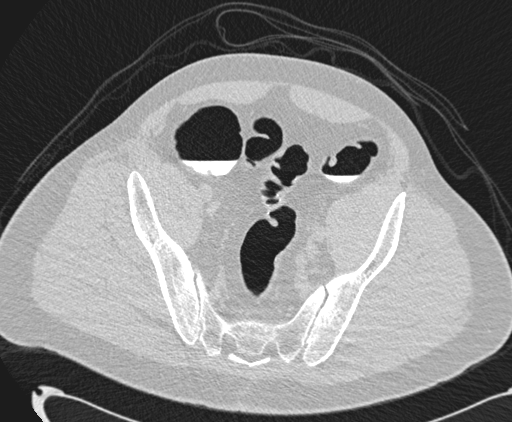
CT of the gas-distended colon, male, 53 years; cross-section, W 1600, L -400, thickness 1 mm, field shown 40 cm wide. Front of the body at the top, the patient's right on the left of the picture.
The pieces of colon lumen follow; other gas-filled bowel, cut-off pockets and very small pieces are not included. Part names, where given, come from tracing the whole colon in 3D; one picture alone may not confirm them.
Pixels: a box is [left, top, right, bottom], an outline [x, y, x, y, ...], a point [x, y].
The fluid lies against the posterior wall of the bowel, so the patient is supine.
The slice lies about 8 cm below the top of the iliac crests. Colon lumen: 5 pieces.
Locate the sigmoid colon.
Sigmoid colon near the rectum, near the midline, outline [283, 206, 294, 212, 293, 234, 274, 256, 268, 282, 261, 291, 255, 293, 247, 286, 244, 278, 241, 247, 247, 233, 258, 221, 265, 220, 272, 227, 277, 227, 279, 222, 270, 213], 2.8 cm wide, filled with gas; near the midline, [266, 181, 280, 196], 0.6 cm wide, filled with gas; near the midline, outline [294, 145, 300, 146, 307, 155, 307, 160, 305, 162, 306, 169, 301, 174, 296, 174, 290, 181, 289, 185, 285, 185, 273, 172, 272, 167, 279, 170, 281, 166, 276, 159, 280, 159, 287, 149], 1.9 cm wide, filled with gas; on the patient's left, outline [360, 142, 373, 143, 376, 147, 376, 153, 369, 156, 367, 165, 357, 174, 356, 178, 350, 179, 349, 181, 335, 181, 334, 179, 328, 178, 322, 169, 323, 167, 326, 164, 329, 167, 333, 167, 338, 160, 337, 154, 345, 147, 360, 149, 362, 147], 2.2 cm wide, fluid fills about 15%, tagged bright, near 880 HU, up to 6 mm deep, fluid at [327, 174, 357, 181].
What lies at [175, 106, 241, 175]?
Cecum, 4.7 cm wide, about 15% fluid, tagged (920 HU), up to 13 mm deep, fluid at [183, 159, 235, 175].